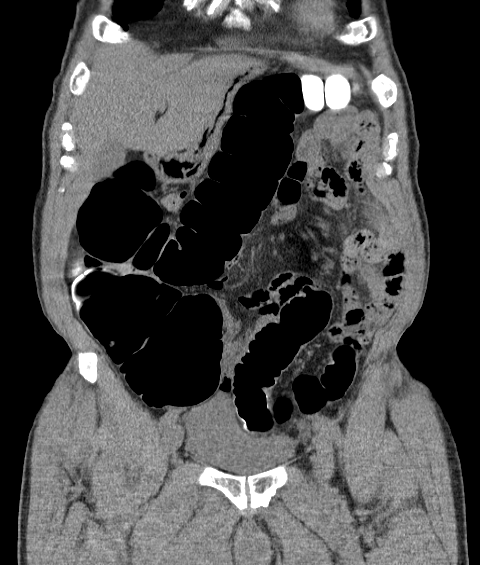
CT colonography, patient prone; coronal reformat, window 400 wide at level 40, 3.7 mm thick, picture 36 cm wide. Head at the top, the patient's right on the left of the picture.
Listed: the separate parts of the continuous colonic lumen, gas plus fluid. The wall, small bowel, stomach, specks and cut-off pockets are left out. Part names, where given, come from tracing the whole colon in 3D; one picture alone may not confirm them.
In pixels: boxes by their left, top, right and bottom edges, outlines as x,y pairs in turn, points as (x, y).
The open lumen of the colon shows in 11 places.
1. Ascending colon, on the patient's right: outline (94,270,106,270,116,273,117,275,105,278,102,284,101,283,98,285,78,306,72,297,74,281,87,271); 1.5 cm wide; both gas and fluid.
2. Transverse colon, on the patient's right: (l=78, t=182, r=160, b=260); 4.0 cm wide; no fluid.
3. Ascending colon, on the patient's right: outline (127,276,153,281,156,284,153,300,157,303,163,286,179,292,180,296,138,347,117,362,108,350,114,349,119,341,113,338,101,341,81,316,105,286); 4.5 cm wide; gas only.
4. Transverse colon running into the right colic (hepatic) flexure, on the patient's right: (l=118, t=164, r=152, b=188); 1.5 cm wide; no fluid.
5. Cecum near the ascending colon, on the patient's right: (l=122, t=295, r=221, b=405); 5.6 cm wide; gas only.
6. Transverse colon, on the patient's right: outline (162,225,167,226,168,233,159,247,157,255,150,265,140,266,135,262,138,253); 1.2 cm wide; filled with gas.
7. Transverse colon, across the midline: outline (284,74,298,79,302,108,294,110,275,92,279,103,293,116,292,128,286,132,291,151,268,202,259,209,248,231,237,232,240,244,234,255,222,260,222,271,215,277,191,284,163,279,155,272,155,266,172,240,179,252,183,250,178,230,198,233,182,221,184,209,191,202,204,204,196,195,204,182,222,183,209,174,214,156,236,155,222,148,222,138,233,116,249,117,235,110,237,96,245,86); 4.1 cm wide; filled with gas.
8. Sigmoid colon, on the patient's left: outline (306,288,328,295,325,324,309,339,296,342,296,351,271,376,272,383,255,388,264,396,269,425,250,426,240,415,236,402,236,368,245,365,242,359,251,354,250,345,257,340,258,333,270,325,285,328,283,309,294,300,305,300,309,293); 2.9 cm wide; gas-filled, no fluid.
9. Sigmoid colon, on the patient's left: (l=276, t=403, r=288, b=420); 0.9 cm wide; gas only.
10. Sigmoid colon, on the patient's left: outline (343,348,349,350,354,368,351,379,342,394,331,398,325,396,316,409,309,411,301,409,294,389,295,382,300,377,311,378,323,391,327,391,328,387,322,381,322,377,326,374,327,367,336,365,335,355); 1.9 cm wide; filled with gas.
11. Transverse colon near the splenic flexure, on the patient's left: (l=302, t=78, r=349, b=108); 2.1 cm wide; fluid-filled, almost no gas, tagged bright, near 1150 HU.